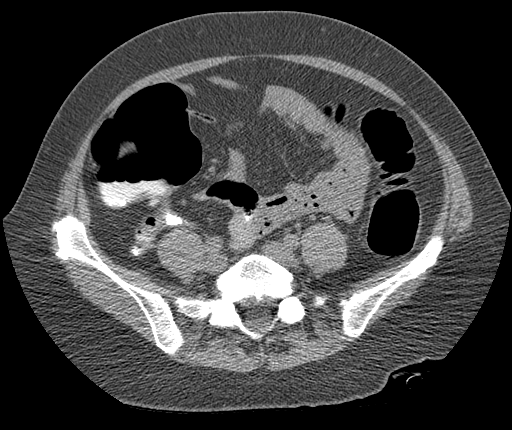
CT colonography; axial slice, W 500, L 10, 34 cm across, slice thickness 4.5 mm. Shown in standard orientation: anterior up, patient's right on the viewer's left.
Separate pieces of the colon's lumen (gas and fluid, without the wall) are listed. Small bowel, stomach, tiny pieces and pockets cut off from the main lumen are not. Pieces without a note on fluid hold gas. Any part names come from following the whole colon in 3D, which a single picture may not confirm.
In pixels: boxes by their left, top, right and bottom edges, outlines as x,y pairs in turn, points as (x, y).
Patient supine: fluid settles along the posterior wall.
The slice lies about 3 cm below the iliac crests. 3 separate pieces of colon lumen.
Cecum, on the patient's right, at outline (161,84,176,87,185,98,182,111,188,131,200,148,199,166,177,184,164,176,162,199,155,205,142,198,109,206,102,199,102,172,121,163,142,162,143,151,114,126,113,152,101,158,94,149,97,134,104,122,116,124,118,109,126,101): 4.0 cm wide, fluid fills about 20%, contrast-tagged, about 220 HU, up to 20 mm deep, fluid at (l=99, t=177, r=164, b=206). Sigmoid colon near the descending colon, on the patient's left, at (l=363, t=111, r=412, b=171): 2.6 cm wide. Sigmoid-descending junction, on the patient's left, at (l=368, t=191, r=417, b=252): 3.0 cm wide.